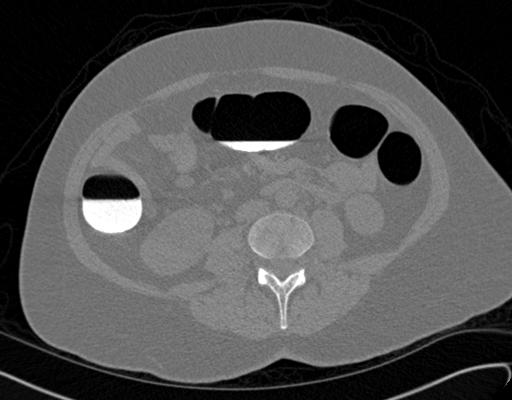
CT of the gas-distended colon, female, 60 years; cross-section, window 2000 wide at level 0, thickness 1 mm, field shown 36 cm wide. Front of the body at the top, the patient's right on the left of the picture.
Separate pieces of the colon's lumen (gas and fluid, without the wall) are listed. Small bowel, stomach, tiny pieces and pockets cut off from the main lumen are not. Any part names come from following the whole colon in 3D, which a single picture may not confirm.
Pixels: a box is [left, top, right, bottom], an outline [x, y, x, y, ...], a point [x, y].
Patient supine: fluid settles along the posterior wall.
Height: about 4 cm above the top of the iliac crests. The open lumen of the colon shows in 4 places.
1. Colon, on the patient's right: [83, 176, 138, 232]; 3.9 cm wide; 65% of it is fluid, contrast-tagged, about 1060 HU, up to 26 mm deep, fluid at [84, 196, 138, 232].
2. Colon, near the midline: [193, 92, 309, 150]; 4.0 cm wide; 10% of it is fluid, contrast-tagged, about 1250 HU, up to 8 mm deep, fluid at [219, 140, 295, 150].
3. Colon, on the patient's left: [331, 105, 387, 157]; 3.5 cm wide; gas-filled, no fluid.
4. Colon, on the patient's left: [378, 132, 420, 184]; 3.0 cm wide; gas only.